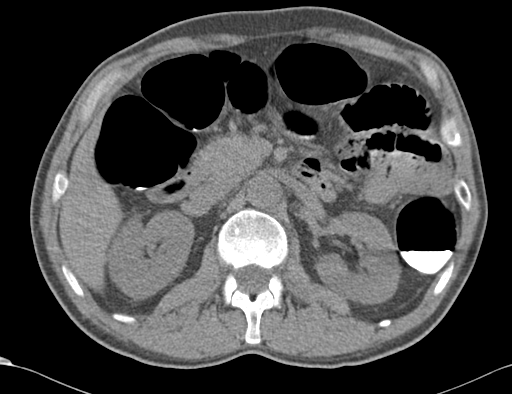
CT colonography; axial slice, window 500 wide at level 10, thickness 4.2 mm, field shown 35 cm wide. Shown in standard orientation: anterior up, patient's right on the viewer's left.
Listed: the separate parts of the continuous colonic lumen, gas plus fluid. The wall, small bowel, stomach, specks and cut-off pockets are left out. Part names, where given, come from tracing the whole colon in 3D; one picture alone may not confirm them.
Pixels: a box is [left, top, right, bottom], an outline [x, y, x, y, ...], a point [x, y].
The fluid lies against the back wall of the bowel, so the patient is supine.
Level: about 9 cm above the top of the iliac crests. The open lumen of the colon shows in 6 places.
1. Ascending colon near the right colic (hepatic) flexure, on the patient's right: outline [124, 97, 144, 101, 175, 128, 188, 134, 194, 143, 183, 163, 180, 154, 176, 154, 175, 171, 170, 176, 142, 189, 124, 180, 122, 164, 113, 153, 114, 179, 102, 172, 97, 160, 105, 118, 113, 104]; 4.3 cm wide; filled with gas.
2. Transverse colon near the right colic (hepatic) flexure, on the patient's right: [142, 56, 223, 127]; 4.1 cm wide; filled with gas.
3. Transverse colon, near the midline: outline [216, 52, 230, 54, 238, 59, 237, 64, 227, 78, 224, 77, 212, 59, 212, 55]; 1.3 cm wide; gas-filled, no fluid.
4. Transverse colon, near the midline: [229, 63, 265, 110]; 2.4 cm wide; filled with gas.
5. Transverse colon, on the patient's left: [277, 45, 365, 103]; 3.9 cm wide; gas-filled, no fluid.
6. Descending colon, on the patient's left: [398, 200, 454, 272]; 3.2 cm wide; 30% of it is fluid, tagged bright, near 1040 HU, up to 17 mm deep, fluid at [402, 248, 450, 272].